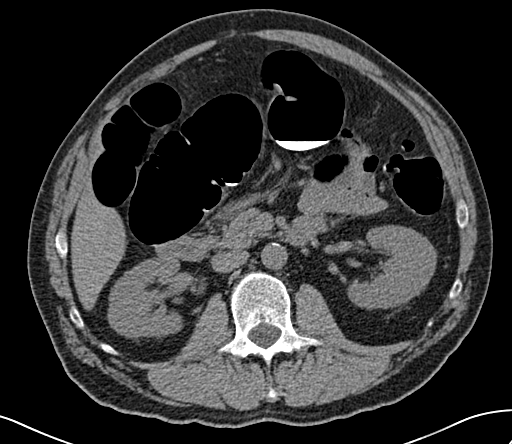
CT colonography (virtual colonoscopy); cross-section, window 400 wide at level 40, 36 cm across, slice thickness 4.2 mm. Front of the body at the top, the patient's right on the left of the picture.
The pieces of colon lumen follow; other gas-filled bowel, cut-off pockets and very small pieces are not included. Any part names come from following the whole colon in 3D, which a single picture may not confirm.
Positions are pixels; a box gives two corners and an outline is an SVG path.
Position: supine, as the fluid layers on the back side.
The slice lies about 8 cm above the top of the iliac crests. 3 separate pieces of colon lumen.
| Part | Side | Place | Width | Content |
| --- | --- | --- | --- | --- |
| hepatic flexure | on the patient's right | outline M232 95L246 99L260 122L258 149L249 167L240 171L235 182L227 181L223 175L218 177L222 183L210 177L209 184L219 188V198L208 208L201 206L200 217L183 232L158 242L140 239L131 226L130 209L143 167L149 164L155 170L161 169L151 158L162 157L155 151L162 140L171 143L166 136L171 133H177L191 148L193 144L182 131L183 125L211 101Z | 4.8 cm | gas-filled, no fluid |
| transverse colon | on the patient's left | x1=266 y1=52 x2=342 y2=149 | 3.4 cm | fluid fills about 5%, tagged (1280 HU), up to 8 mm deep, fluid at x1=277 y1=139 x2=327 y2=149 |
| descending colon | on the patient's left | x1=391 y1=156 x2=441 y2=212 | 2.5 cm | filled with gas |